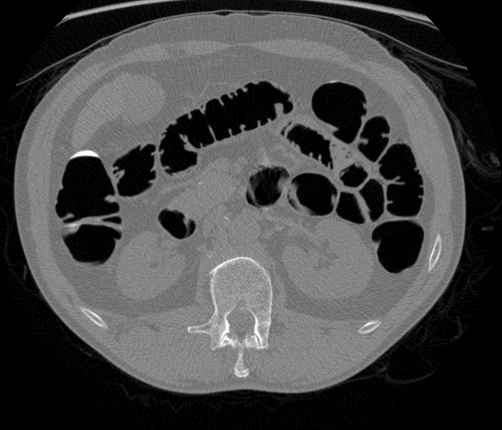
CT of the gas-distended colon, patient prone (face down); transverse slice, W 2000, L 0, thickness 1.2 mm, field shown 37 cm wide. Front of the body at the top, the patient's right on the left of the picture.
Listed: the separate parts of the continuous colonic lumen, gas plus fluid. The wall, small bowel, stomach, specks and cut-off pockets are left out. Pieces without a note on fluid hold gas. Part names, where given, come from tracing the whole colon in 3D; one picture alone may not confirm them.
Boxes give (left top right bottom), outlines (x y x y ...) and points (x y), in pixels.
Height: about 11 cm above the iliac crests. 4 separate pieces of colon lumen.
1. Right colic (hepatic) flexure, on the patient's right: (56 157 118 221); 3.3 cm wide; gas, with bright residue at its wall.
2. Ascending colon near the right colic (hepatic) flexure, on the patient's right: (65 225 120 262); 2.6 cm wide.
3. Transverse colon, on the patient's left: (312 83 365 142); 3.1 cm wide.
4. Descending colon, on the patient's left: (372 221 422 272); 3.0 cm wide.